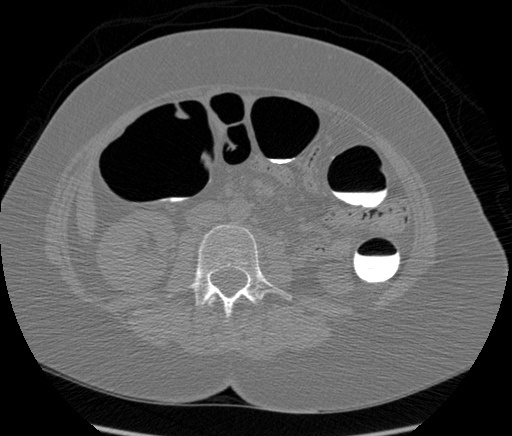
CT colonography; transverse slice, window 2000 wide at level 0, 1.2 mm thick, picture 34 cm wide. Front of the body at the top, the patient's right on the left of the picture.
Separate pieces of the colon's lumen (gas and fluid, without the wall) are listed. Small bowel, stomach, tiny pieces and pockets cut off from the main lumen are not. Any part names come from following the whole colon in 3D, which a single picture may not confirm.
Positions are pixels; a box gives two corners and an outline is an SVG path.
Position: supine, as the fluid layers on the posterior side.
Level: about 4 cm above the top of the iliac crests. Colon lumen: 4 pieces.
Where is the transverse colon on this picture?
On the patient's left, x1=251 y1=97 x2=318 y2=157, 3.8 cm wide, gas, with bright residue at its wall; on the patient's left, x1=328 y1=146 x2=385 y2=207, 3.4 cm wide, about 25% fluid, contrast-tagged, about 1350 HU, up to 13 mm deep, fluid at x1=332 y1=188 x2=385 y2=207.
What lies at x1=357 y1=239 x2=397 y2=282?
Descending colon, 2.6 cm wide, fluid fills about 75%, contrast-tagged, about 1440 HU, up to 21 mm deep, fluid at x1=357 y1=251 x2=397 y2=282.
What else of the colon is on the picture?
Right colic (hepatic) flexure running into the ascending colon, on the patient's right, x1=100 y1=101 x2=212 y2=201, 5.5 cm wide, a little fluid, contrast-tagged, about 640 HU, up to 4 mm deep, fluid at x1=161 y1=196 x2=187 y2=201.